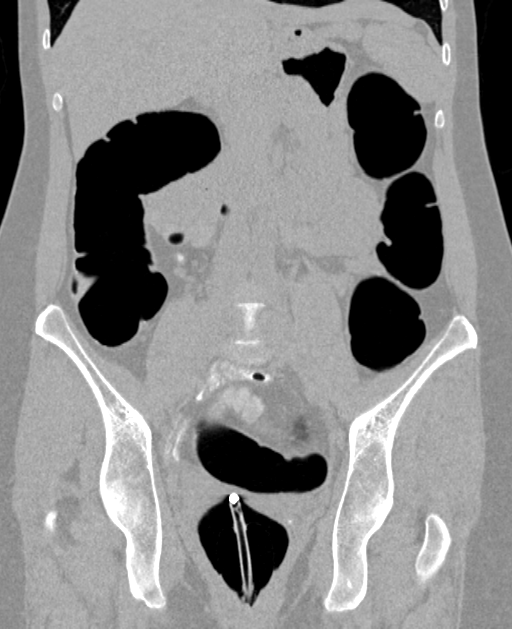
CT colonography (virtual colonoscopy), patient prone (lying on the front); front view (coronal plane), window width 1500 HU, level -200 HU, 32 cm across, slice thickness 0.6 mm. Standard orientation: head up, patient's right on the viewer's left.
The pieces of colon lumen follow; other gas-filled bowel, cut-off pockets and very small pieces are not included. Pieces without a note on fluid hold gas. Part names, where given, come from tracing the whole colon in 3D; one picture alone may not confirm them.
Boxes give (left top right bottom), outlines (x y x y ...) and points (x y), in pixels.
The open lumen of the colon shows in 8 places.
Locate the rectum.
Outline (227 496 231 527 236 540 241 596 214 568 199 534 199 525 203 517 208 515 212 507 222 503), 2.1 cm wide, gas-filled; some tagged residue lies along the wall; near the midline, outline (240 498 252 511 281 525 285 530 287 538 287 545 281 562 272 569 264 586 259 588 257 594 254 592 253 597 253 593 256 590 254 589 252 559 247 536 248 524 245 521), 2.4 cm wide.
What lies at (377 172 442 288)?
Transverse colon, 3.2 cm wide.
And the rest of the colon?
Right colic (hepatic) flexure running into the ascending colon, on the patient's right, outline (153 112 203 115 217 131 219 150 195 171 187 171 156 190 137 195 143 211 142 247 150 259 146 265 152 274 161 274 167 289 152 317 139 318 130 338 109 346 91 335 79 310 79 303 98 277 86 275 76 266 76 259 88 254 84 250 78 252 75 245 76 172 92 144 99 139 106 143 111 140 107 135 114 126 126 120 136 125 139 115), 4.2 cm wide.
Sigmoid colon, across the midline, outline (222 430 236 431 258 446 277 452 286 462 316 454 325 462 324 479 309 490 278 492 257 492 218 479 202 463 198 444 200 436), 3.1 cm wide.
Sigmoid colon, near the midline, outline (232 389 243 389 244 391 248 391 251 396 256 397 262 402 264 412 261 415 260 422 258 424 253 424 246 419 244 416 246 405 243 403 228 403 216 406 215 404 220 397 225 396 227 392 231 391), 1.1 cm wide, filled with fluid, near 170 HU.
Descending colon running into the left colic (splenic) flexure, on the patient's left, (348 73 425 177), 4.2 cm wide.
Junction of the sigmoid and descending colon, on the patient's left, (349 277 424 369), 4.2 cm wide.